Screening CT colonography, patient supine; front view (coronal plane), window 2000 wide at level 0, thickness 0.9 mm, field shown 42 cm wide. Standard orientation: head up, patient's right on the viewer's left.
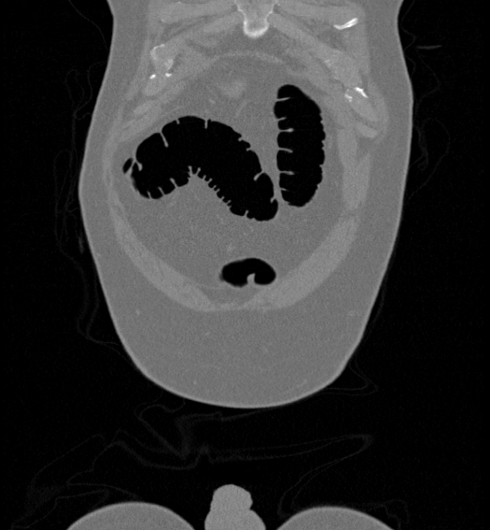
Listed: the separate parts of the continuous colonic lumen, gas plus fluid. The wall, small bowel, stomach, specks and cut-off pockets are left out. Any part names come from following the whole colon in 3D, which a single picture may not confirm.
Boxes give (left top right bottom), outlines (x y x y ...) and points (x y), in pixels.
The open lumen of the colon shows in 3 places.
| Part | Side | Place | Width | Content |
| --- | --- | --- | --- | --- |
| transverse colon | on the patient's right | outline (187 116 203 120 205 129 209 120 224 124 240 135 239 142 248 143 245 149 255 153 260 168 252 178 264 174 272 184 269 202 277 204 272 217 250 218 248 209 234 213 231 200 224 201 215 184 209 186 213 179 201 178 201 167 194 173 190 164 185 183 168 179 174 187 169 192 160 186 158 197 139 191 132 176 135 164 139 171 143 167 138 147 159 134 167 148 164 126) | 4.0 cm | gas-filled, no fluid |
| sigmoid colon | near the midline | (223 259 274 285) | 1.8 cm | filled with gas |
| transverse colon | on the patient's left | (274 85 324 206) | 2.8 cm | gas-filled, no fluid |